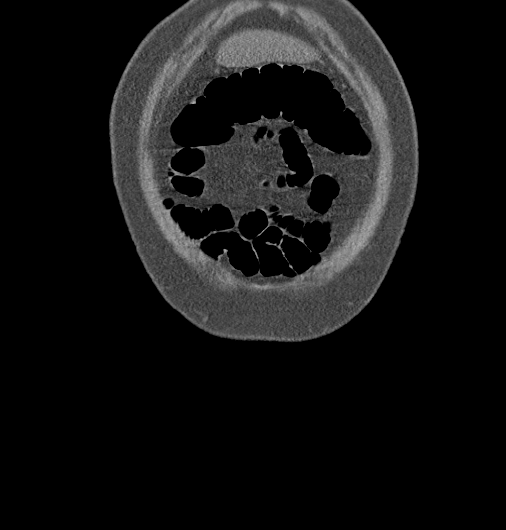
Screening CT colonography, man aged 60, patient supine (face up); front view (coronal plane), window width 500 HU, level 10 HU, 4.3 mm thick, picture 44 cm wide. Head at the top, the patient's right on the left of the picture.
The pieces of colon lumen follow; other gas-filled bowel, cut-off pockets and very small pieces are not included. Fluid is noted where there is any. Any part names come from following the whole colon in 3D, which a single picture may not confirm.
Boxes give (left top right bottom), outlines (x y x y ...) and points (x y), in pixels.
The open lumen of the colon shows in one place.
1. Transverse colon, across the midline: outline (268 65 281 71 284 66 295 66 301 68 301 75 308 71 324 76 331 86 326 93 335 90 343 105 340 112 349 111 361 131 358 151 346 152 345 146 338 151 318 142 307 127 295 123 294 117 284 117 282 109 275 116 261 113 254 120 234 120 228 125 231 133 219 142 186 144 177 140 174 123 188 106 198 104 197 99 208 98 205 91 212 82 222 78 227 81 232 75 242 79 250 69 261 75 261 69); 3.9 cm wide.